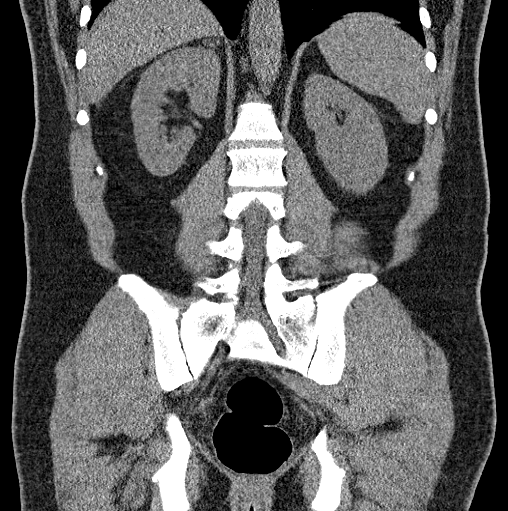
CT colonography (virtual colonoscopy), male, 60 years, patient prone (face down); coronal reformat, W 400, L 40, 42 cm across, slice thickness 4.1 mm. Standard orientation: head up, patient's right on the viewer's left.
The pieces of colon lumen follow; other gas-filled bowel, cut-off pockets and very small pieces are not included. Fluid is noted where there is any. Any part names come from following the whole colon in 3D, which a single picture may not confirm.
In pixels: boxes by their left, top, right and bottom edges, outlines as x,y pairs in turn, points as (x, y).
The open lumen of the colon shows in one place.
| Part | Side | Place | Width |
| --- | --- | --- | --- |
| rectum | near the midline | (l=214, t=381, r=290, b=471) | 4.3 cm |